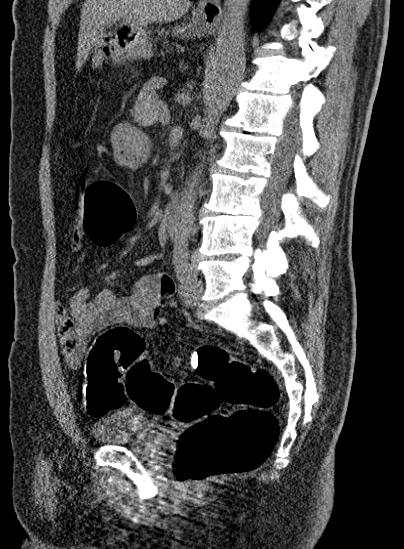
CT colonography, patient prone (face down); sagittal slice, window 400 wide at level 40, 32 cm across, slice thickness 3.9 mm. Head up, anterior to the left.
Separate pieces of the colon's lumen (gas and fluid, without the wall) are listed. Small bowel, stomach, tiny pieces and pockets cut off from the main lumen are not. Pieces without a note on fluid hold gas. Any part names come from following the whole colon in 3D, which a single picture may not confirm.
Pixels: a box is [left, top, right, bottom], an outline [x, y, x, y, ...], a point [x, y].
The plane lies 1 cm left of the midline. The open lumen of the colon shows in 6 places.
| Part | Place | Width | Content |
| --- | --- | --- | --- |
| transverse colon | [80, 182, 134, 245] | 3.7 cm | a little fluid, up to 5 mm deep, fluid at [80, 195, 85, 211] |
| sigmoid colon | outline [115, 329, 131, 331, 142, 340, 143, 348, 125, 367, 121, 362, 121, 349, 115, 347, 111, 351, 110, 359, 119, 374, 115, 382, 121, 384, 124, 401, 95, 416, 88, 409, 90, 402, 83, 399, 83, 385, 89, 385, 93, 381, 84, 371, 91, 351, 98, 348, 97, 340] | 2.5 cm | almost all gas |
| sigmoid colon | outline [143, 362, 146, 364, 150, 374, 161, 377, 166, 383, 172, 385, 168, 402, 161, 413, 148, 410, 139, 405, 137, 400, 129, 393, 127, 381, 131, 374, 130, 371] | 2.6 cm | gas |
| sigmoid colon | [175, 384, 218, 420] | 2.4 cm | gas |
| rectum | [175, 411, 277, 478] | 4.2 cm | gas |
| sigmoid colon near the rectum | outline [206, 346, 217, 348, 226, 356, 222, 367, 224, 372, 236, 363, 246, 367, 250, 374, 262, 371, 268, 375, 277, 391, 275, 401, 262, 406, 250, 402, 228, 401, 224, 398, 217, 386, 219, 377, 209, 379, 198, 371, 199, 349] | 2.7 cm | gas-filled; some tagged residue lies along the wall |